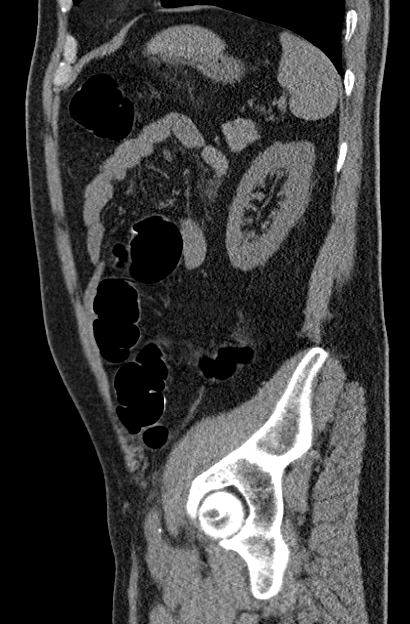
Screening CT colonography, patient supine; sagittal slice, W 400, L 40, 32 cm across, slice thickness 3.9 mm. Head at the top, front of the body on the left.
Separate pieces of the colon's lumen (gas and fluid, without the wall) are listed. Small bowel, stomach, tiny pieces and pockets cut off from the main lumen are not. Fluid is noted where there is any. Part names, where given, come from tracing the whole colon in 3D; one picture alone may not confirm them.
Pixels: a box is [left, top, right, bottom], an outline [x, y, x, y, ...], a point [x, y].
The plane lies 8 cm left of the midline. 6 separate pieces of colon lumen.
| Part | Place | Width |
| --- | --- | --- |
| transverse colon near the left colic (splenic) flexure | [72, 76, 130, 136] | 3.2 cm |
| sigmoid colon | [94, 280, 138, 360] | 3.0 cm |
| sigmoid colon | [116, 351, 165, 431] | 2.5 cm |
| sigmoid colon | [132, 220, 181, 280] | 3.4 cm |
| sigmoid colon | [145, 428, 165, 445] | 1.3 cm |
| junction of the sigmoid and descending colon | [215, 362, 226, 372] | 0.7 cm |